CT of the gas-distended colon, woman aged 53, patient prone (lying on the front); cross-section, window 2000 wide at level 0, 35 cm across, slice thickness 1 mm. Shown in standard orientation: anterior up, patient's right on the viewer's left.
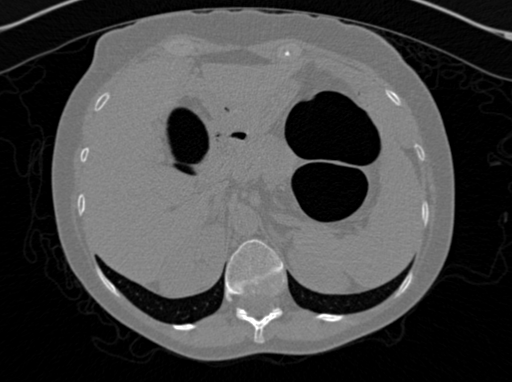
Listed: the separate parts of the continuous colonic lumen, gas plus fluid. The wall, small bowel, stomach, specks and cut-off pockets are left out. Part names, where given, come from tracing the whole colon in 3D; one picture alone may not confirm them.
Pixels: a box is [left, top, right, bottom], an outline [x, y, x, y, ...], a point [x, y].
Height: about 15 cm above the iliac crests. The open lumen of the colon shows in 3 places.
Transverse colon running into the right colic (hepatic) flexure, on the patient's right, at [168, 108, 207, 163]: 2.5 cm wide, gas only. Left colic (splenic) flexure running into the transverse colon, on the patient's left, at [285, 91, 379, 164]: 4.4 cm wide, filled with gas. Descending colon near the left colic (splenic) flexure, on the patient's left, at [292, 163, 367, 221]: 3.9 cm wide, gas-filled, no fluid.
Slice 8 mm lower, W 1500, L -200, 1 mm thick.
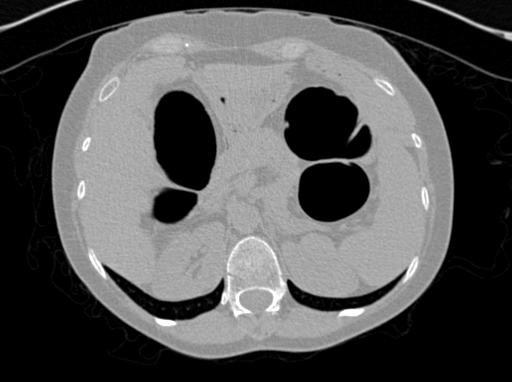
4 separate pieces of colon lumen.
Transverse colon running into the right colic (hepatic) flexure, on the patient's right, at [154, 91, 215, 189]: 4.1 cm wide, gas only. Right colic (hepatic) flexure, on the patient's right, at [154, 189, 196, 222]: 2.2 cm wide, gas only. Transverse colon near the left colic (splenic) flexure, on the patient's left, at [285, 87, 370, 160]: 4.2 cm wide, filled with gas. Descending colon, on the patient's left, at [299, 163, 368, 220]: 3.9 cm wide, filled with gas.
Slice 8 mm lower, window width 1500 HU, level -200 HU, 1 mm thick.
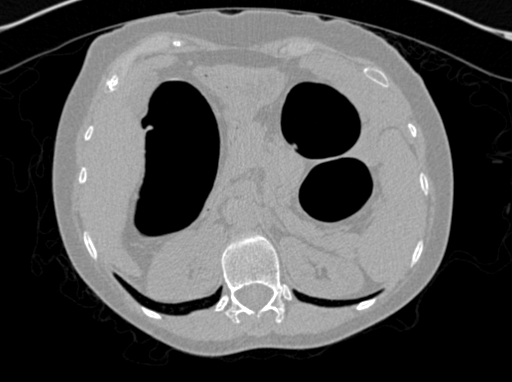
3 separate pieces of colon lumen.
Transverse colon running into the right colic (hepatic) flexure, on the patient's right, at [135, 78, 218, 235]: 5.0 cm wide, gas-filled, no fluid. Transverse colon near the left colic (splenic) flexure, on the patient's left, at [281, 82, 359, 158]: 4.6 cm wide, filled with gas. Descending colon, on the patient's left, at [299, 158, 372, 221]: 4.0 cm wide, no fluid.